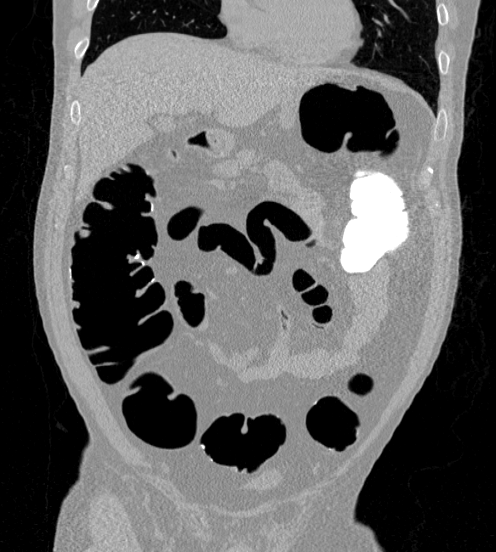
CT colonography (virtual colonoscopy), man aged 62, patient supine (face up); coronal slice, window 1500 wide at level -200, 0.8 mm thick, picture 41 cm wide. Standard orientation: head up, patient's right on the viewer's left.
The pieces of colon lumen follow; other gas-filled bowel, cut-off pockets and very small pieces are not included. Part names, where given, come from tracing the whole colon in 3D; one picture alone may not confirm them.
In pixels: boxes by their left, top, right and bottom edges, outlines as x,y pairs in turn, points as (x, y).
The open lumen of the colon shows in 7 places.
Stretch from the ascending colon to the cecum, on the patient's right, at outline (129,164,152,181,154,195,145,192,143,198,149,211,139,213,153,220,156,242,146,259,138,248,125,255,128,264,140,263,128,275,145,266,152,272,135,289,135,298,156,282,164,293,162,303,136,324,167,311,172,325,162,342,134,356,123,376,109,383,96,367,118,362,93,364,90,356,110,347,83,347,82,327,74,319,81,304,73,299,72,248,76,232,80,238,91,234,83,228,91,226,83,219,87,205,115,207,95,197,97,182,114,180,112,173,131,173): 4.9 cm wide, gas, with bright residue at its wall. Sigmoid colon, on the patient's right, at (l=123, t=373, r=195, b=448): 3.9 cm wide, gas only. Sigmoid colon, near the midline, at (l=201, t=413, r=285, b=472): 3.1 cm wide, filled with gas. Splenic flexure, on the patient's left, at (l=300, t=84, r=398, b=153): 4.5 cm wide, gas-filled, no fluid. Sigmoid colon, on the patient's left, at (l=306, t=396, r=358, b=450): 3.6 cm wide, gas only. Transverse colon, on the patient's left, at (l=341, t=171, r=408, b=273): 3.5 cm wide, filled with fluid, tagged (860 HU). Sigmoid-descending junction, on the patient's left, at (l=349, t=374, r=371, b=394): 1.6 cm wide, gas only.